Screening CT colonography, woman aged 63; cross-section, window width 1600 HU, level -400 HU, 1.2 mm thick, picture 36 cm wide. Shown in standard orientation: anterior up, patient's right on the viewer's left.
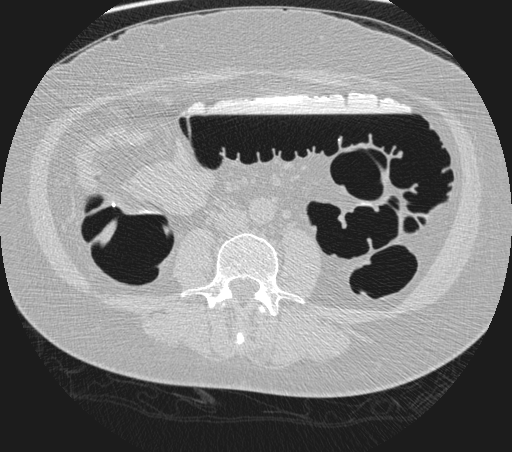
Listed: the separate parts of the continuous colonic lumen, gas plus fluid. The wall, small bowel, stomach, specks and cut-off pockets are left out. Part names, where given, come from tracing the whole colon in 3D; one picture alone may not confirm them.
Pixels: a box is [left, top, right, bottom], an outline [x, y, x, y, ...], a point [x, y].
Patient prone: fluid settles along the front wall.
Level: about 3 cm above the iliac crests. The open lumen of the colon shows in 7 places.
| Part | Side | Place | Width | Content |
| --- | --- | --- | --- | --- |
| ascending colon | on the patient's right | outline [109, 207, 119, 209, 124, 215, 160, 215, 166, 220, 161, 228, 166, 238, 172, 235, 173, 241, 169, 252, 154, 265, 157, 274, 152, 280, 141, 284, 120, 281, 105, 272, 93, 258, 93, 246, 103, 248, 111, 240, 118, 218, 115, 216, 108, 221, 88, 241, 82, 233, 82, 225, 86, 217] | 3.8 cm | gas, with bright residue at its wall |
| ascending colon | on the patient's right | [86, 198, 102, 211] | 0.6 cm | gas-filled, no fluid |
| transverse colon | across the midline | outline [351, 92, 391, 98, 427, 122, 449, 157, 440, 170, 452, 173, 443, 201, 427, 212, 410, 210, 404, 194, 416, 195, 418, 183, 398, 187, 390, 178, 391, 160, 404, 152, 394, 154, 393, 144, 388, 153, 374, 144, 371, 132, 367, 141, 346, 146, 339, 134, 332, 154, 312, 145, 304, 156, 294, 150, 289, 160, 272, 147, 268, 160, 257, 150, 256, 161, 245, 163, 238, 151, 233, 159, 221, 146, 220, 162, 210, 168, 196, 156, 190, 117, 184, 117, 187, 136, 180, 123, 181, 114, 197, 102, 212, 106, 229, 99] | 3.9 cm | 25% of it is fluid, tagged bright, near 300 HU, up to 18 mm deep, fluid at [181, 92, 415, 117] |
| sigmoid colon | on the patient's left | [307, 202, 397, 258] | 2.1 cm | gas only |
| sigmoid colon | on the patient's left | [331, 149, 385, 199] | 2.7 cm | no fluid |
| descending colon | on the patient's left | outline [397, 245, 404, 247, 414, 256, 416, 266, 411, 278, 397, 291, 381, 296, 372, 297, 361, 288, 357, 290, 358, 293, 355, 292, 350, 283, 354, 271, 370, 265, 374, 254] | 2.9 cm | gas only |
| transverse colon | on the patient's left | [404, 217, 418, 231] | 0.9 cm | gas only |